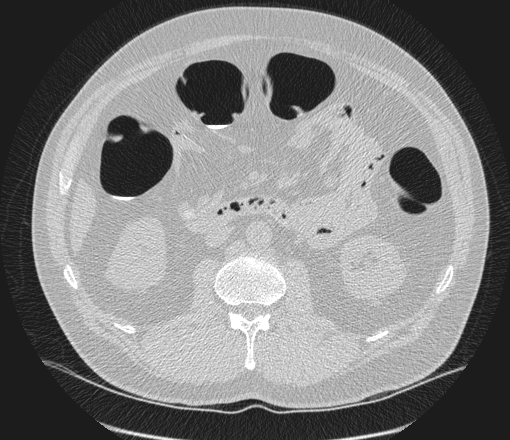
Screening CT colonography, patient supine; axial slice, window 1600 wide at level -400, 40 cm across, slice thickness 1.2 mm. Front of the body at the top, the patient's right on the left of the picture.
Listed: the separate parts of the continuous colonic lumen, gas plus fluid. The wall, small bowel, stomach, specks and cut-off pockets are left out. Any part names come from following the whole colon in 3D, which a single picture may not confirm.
Boxes give (left top right bottom), outlines (x y x y ...) and points (x y), in pixels.
The slice lies about 9 cm above the top of the iliac crests. 4 separate pieces of colon lumen.
Ascending colon, on the patient's right, at (100 116 172 199): 4.4 cm wide, under 5% fluid, tagged bright, near 660 HU, up to 4 mm deep, fluid at (112 195 124 199). Transverse colon, on the patient's right, at (176 61 243 124): 4.2 cm wide, gas-filled; some tagged residue lies along the wall. Transverse colon, on the patient's left, at (267 53 334 119): 3.8 cm wide, gas-filled, no fluid. Descending colon, on the patient's left, at (390 147 440 212): 3.0 cm wide, gas only.